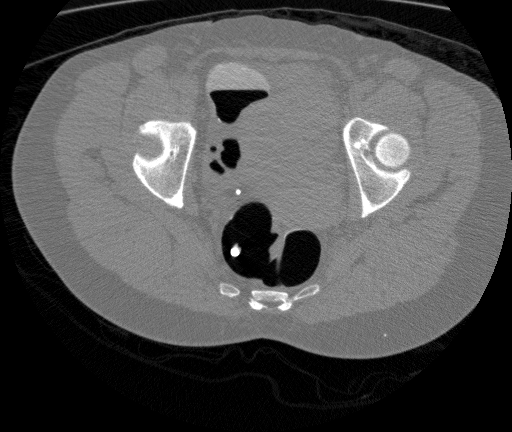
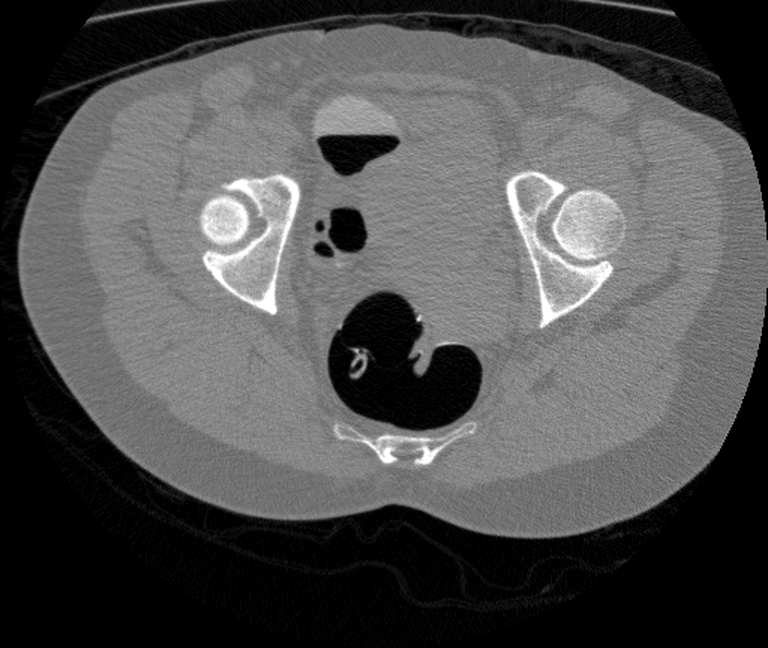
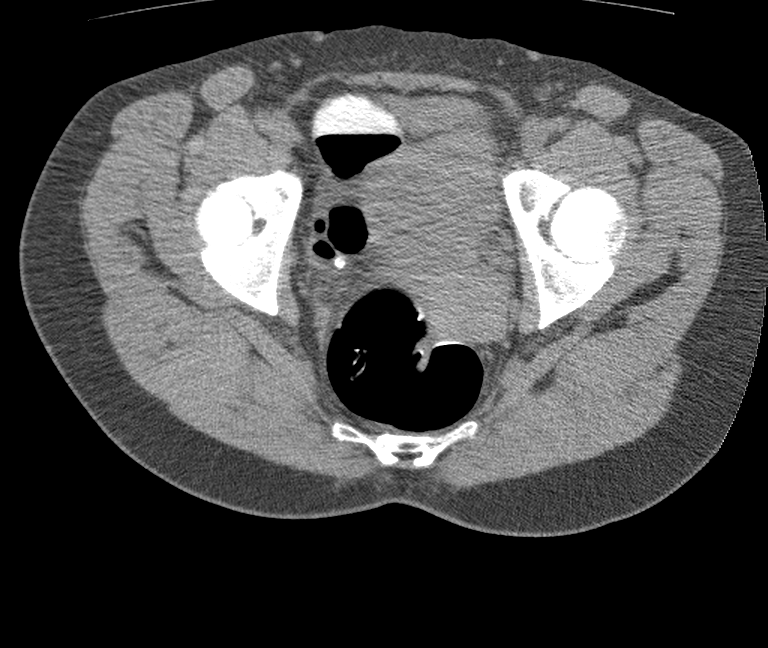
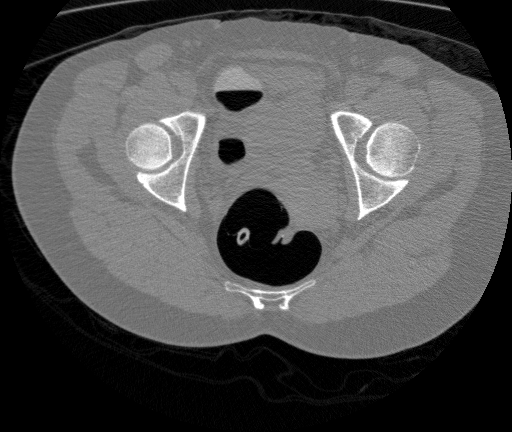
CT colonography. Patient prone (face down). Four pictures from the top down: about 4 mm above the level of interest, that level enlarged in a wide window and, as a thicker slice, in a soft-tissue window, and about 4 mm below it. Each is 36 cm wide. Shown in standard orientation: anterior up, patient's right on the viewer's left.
The slice lies about 12 cm below the top of the iliac crests.
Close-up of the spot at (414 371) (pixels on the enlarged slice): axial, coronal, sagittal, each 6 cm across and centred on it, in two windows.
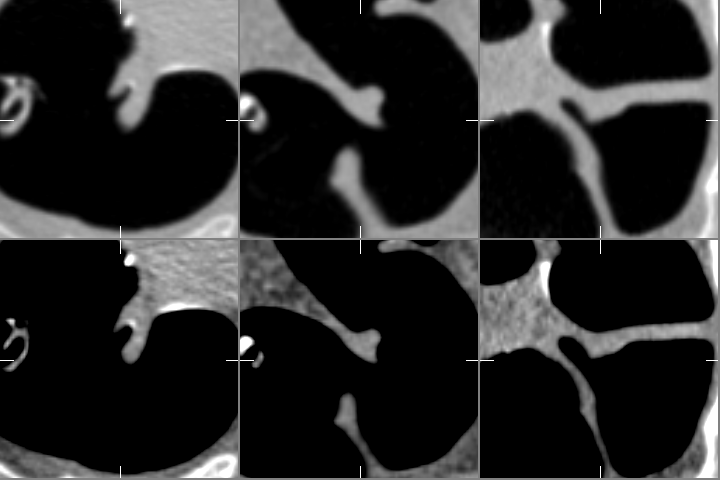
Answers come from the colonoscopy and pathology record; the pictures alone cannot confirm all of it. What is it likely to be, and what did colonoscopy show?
No polyp was recorded on CT or at colonoscopy, so this is likely a fold or residue.